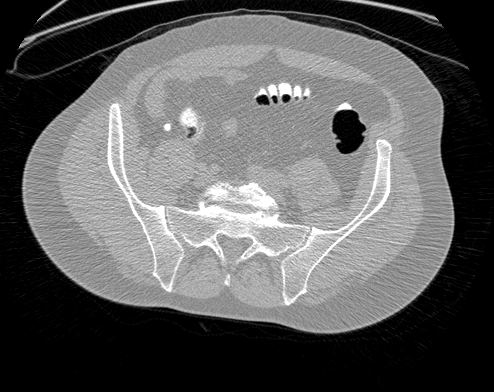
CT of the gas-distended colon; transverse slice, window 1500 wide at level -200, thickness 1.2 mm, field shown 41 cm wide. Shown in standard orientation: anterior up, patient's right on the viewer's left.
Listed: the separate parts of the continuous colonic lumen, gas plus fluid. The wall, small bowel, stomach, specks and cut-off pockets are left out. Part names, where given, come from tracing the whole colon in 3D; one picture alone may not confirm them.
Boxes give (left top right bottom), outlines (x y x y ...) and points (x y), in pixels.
Position: prone (lying on the front), as the fluid layers on the front side.
Level: about 6 cm below the top of the iliac crests. The open lumen of the colon shows in 4 places.
| Part | Side | Place | Width | Content |
| --- | --- | --- | --- | --- |
| sigmoid colon | near the midline | (257 85 278 103) | 0.9 cm | 65% of it is fluid, tagged bright, near 990 HU, up to 10 mm deep, fluid at (258 85 278 96) |
| sigmoid colon | on the patient's left | (281 83 291 101) | 1.0 cm | about 80% fluid, tagged (1120 HU), up to 12 mm deep, fluid at (281 83 291 96) |
| sigmoid colon | on the patient's left | (294 86 308 96) | 0.7 cm | filled with fluid, tagged bright, near 940 HU |
| sigmoid colon | on the patient's left | (333 103 364 153) | 2.1 cm | 10% of it is fluid, tagged (1110 HU), up to 8 mm deep, fluid at (337 103 352 112) |
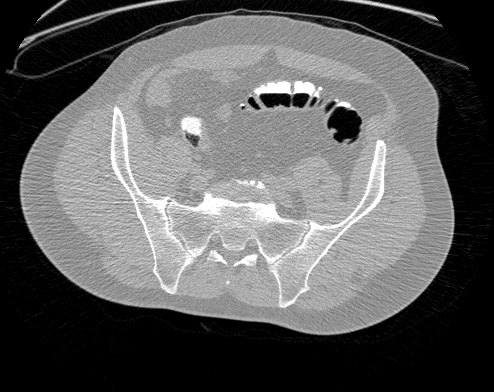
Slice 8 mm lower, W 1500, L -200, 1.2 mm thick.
2 separate pieces of colon lumen.
| Part | Side | Place | Width | Content |
| --- | --- | --- | --- | --- |
| sigmoid colon | on the patient's left | (259 81 318 106) | 1.9 cm | fluid fills about 60%, tagged (1070 HU), up to 15 mm deep, fluid at (259 81 318 98) |
| sigmoid colon | on the patient's left | (328 102 360 141) | 2.1 cm | fluid fills about 10%, tagged (710 HU), up to 8 mm deep, fluid at (337 102 353 110) |
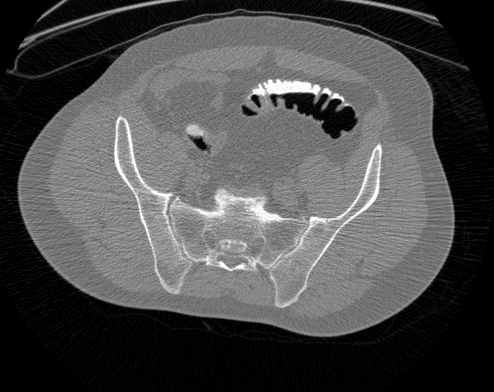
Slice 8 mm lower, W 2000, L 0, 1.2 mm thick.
2 separate pieces of colon lumen.
| Part | Side | Place | Width | Content |
| --- | --- | --- | --- | --- |
| sigmoid colon | near the midline | (252 85 260 106) | 0.7 cm | about 60% fluid, tagged (960 HU), up to 10 mm deep, fluid at (252 85 260 96) |
| sigmoid colon | on the patient's left | outline (270 79 315 84 316 94 312 98 313 105 321 98 319 87 327 88 342 97 334 111 336 113 345 107 345 103 348 104 354 113 355 123 348 130 340 129 339 135 332 137 323 128 325 121 323 119 316 118 311 113 300 112 295 102 292 107 287 107 287 99 282 93 275 94 274 102 271 98 272 94 269 93) | 2.0 cm | about 35% fluid, contrast-tagged, about 1040 HU, up to 14 mm deep, fluid at (269 79 316 95) and (319 87 342 100) |